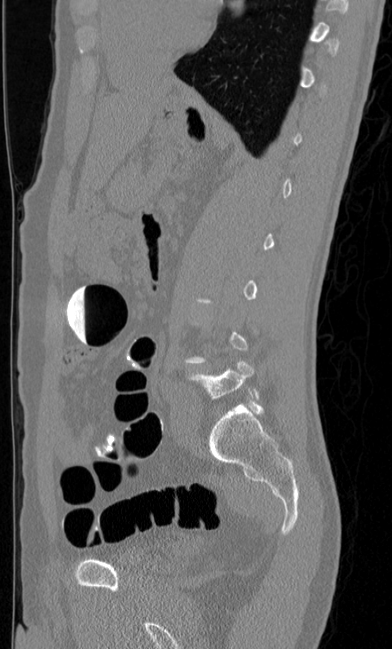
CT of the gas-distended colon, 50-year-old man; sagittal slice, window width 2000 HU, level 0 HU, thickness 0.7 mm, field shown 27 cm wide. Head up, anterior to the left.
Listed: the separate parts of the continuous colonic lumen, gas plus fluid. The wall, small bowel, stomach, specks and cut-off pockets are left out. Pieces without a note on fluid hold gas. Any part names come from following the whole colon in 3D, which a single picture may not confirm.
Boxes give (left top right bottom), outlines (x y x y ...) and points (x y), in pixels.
Position: prone, as the fluid layers on the anterior side.
The plane lies 3 cm left of the midline. 5 separate pieces of colon lumen.
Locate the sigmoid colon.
(61 467 94 504), 2.2 cm wide; (65 508 93 546), 1.8 cm wide; outline (166 488 174 490 173 515 169 523 160 526 151 511 148 516 151 524 148 528 142 531 135 523 134 531 124 538 113 542 105 540 100 519 106 508 145 492 161 492), 2.4 cm wide; (176 484 218 529), 2.0 cm wide.
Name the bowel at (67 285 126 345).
Transverse colon, 3.9 cm wide, fluid fills about 30%, tagged (1010 HU), up to 15 mm deep, fluid at (67 285 87 342).